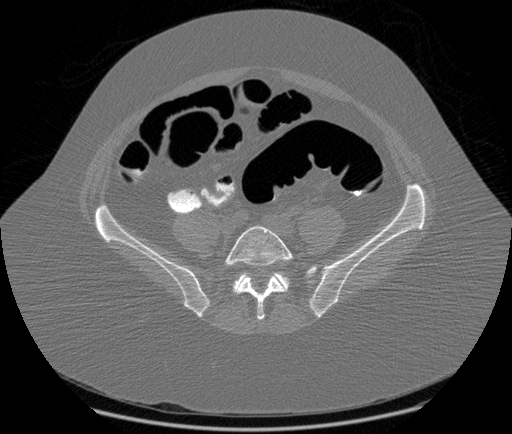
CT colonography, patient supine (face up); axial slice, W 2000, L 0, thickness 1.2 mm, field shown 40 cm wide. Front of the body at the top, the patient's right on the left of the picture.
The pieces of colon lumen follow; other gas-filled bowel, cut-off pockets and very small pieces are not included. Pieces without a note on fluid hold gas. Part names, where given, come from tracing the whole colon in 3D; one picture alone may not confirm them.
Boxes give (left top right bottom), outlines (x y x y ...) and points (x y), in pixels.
Height: about 3 cm below the iliac crests. 2 separate pieces of colon lumen.
| Part | Side | Place | Width | Content |
| --- | --- | --- | --- | --- |
| cecum | on the patient's right | (169 112 217 166) | 3.0 cm | gas |
| sigmoid colon near the descending colon | on the patient's left | outline (311 121 339 126 370 145 380 162 380 174 361 188 347 189 341 182 349 163 335 174 330 165 318 166 314 155 308 152 311 164 302 176 293 175 291 184 273 184 272 197 267 201 249 200 242 180 250 162 287 132) | 3.2 cm | gas-filled; some tagged residue lies along the wall |
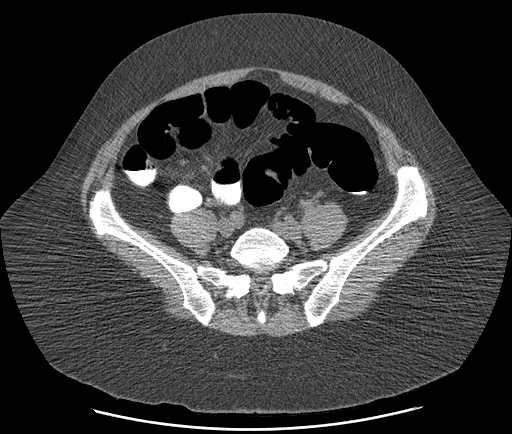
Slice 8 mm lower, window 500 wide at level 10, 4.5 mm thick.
The open lumen of the colon shows in 3 places.
| Part | Side | Place | Width | Content |
| --- | --- | --- | --- | --- |
| cecum | on the patient's right | (184 122 206 143) | 1.5 cm | gas |
| sigmoid colon | near the midline | (244 157 281 204) | 2.2 cm | gas |
| sigmoid colon near the descending colon | on the patient's left | outline (317 125 343 127 364 140 375 172 367 188 350 190 341 186 329 172 334 159 330 157 324 166 318 165 307 142 305 152 308 162 302 170 296 172 289 163 288 171 274 160) | 3.2 cm | gas, with bright residue at its wall |
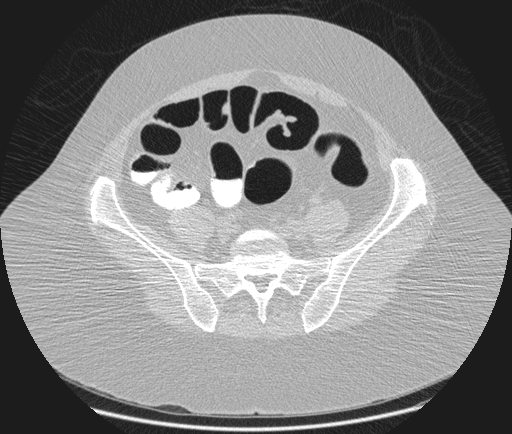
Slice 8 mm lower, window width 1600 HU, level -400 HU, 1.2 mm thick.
The open lumen of the colon shows in 2 places.
| Part | Side | Place | Width | Content |
| --- | --- | --- | --- | --- |
| sigmoid colon | near the midline | (245 159 290 203) | 3.1 cm | gas-filled; some tagged residue lies along the wall |
| sigmoid-descending junction | on the patient's left | outline (332 135 335 136 334 137 335 139 340 136 349 139 358 149 358 151 360 153 360 156 359 157 362 164 366 169 366 173 367 174 361 184 358 185 346 184 334 177 332 173 332 168 338 156 340 154 340 151 341 150 341 145 339 144 336 138 334 140 331 140 330 143 329 144 328 143 326 145 325 150 319 151 316 149 315 144 319 137 322 136 325 137) | 2.3 cm | gas |